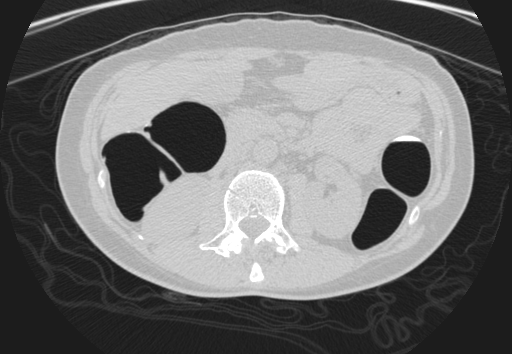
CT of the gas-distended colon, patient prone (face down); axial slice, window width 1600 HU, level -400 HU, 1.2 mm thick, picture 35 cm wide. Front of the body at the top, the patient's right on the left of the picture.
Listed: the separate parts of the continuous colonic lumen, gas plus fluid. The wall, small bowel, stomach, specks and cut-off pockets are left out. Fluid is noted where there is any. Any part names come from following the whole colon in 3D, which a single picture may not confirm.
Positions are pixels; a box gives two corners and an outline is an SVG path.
The slice lies about 8 cm above the iliac crests. The open lumen of the colon shows in 4 places.
| Part | Side | Place | Width | Content |
| --- | --- | --- | --- | --- |
| right colic (hepatic) flexure running into the ascending colon | on the patient's right | outline M123 134L142 136L180 172L169 180L159 168L158 180L162 187L141 207L142 214L136 220L127 218L117 205L107 158L102 154L110 140Z | 3.5 cm | gas |
| right colic (hepatic) flexure | on the patient's right | x1=145 y1=102 x2=224 y2=171 | 4.1 cm | gas |
| descending colon near the left colic (splenic) flexure | on the patient's left | outline M379 189L389 190L400 198L406 206L404 214L398 225L386 238L366 248H359L354 244L352 235L362 219L371 194Z | 2.5 cm | gas |
| transverse colon near the left colic (splenic) flexure | on the patient's left | x1=382 y1=136 x2=429 y2=195 | 3.2 cm | 5% of it is fluid, contrast-tagged, about 850 HU, up to 5 mm deep, fluid at x1=392 y1=136 x2=419 y2=142 |